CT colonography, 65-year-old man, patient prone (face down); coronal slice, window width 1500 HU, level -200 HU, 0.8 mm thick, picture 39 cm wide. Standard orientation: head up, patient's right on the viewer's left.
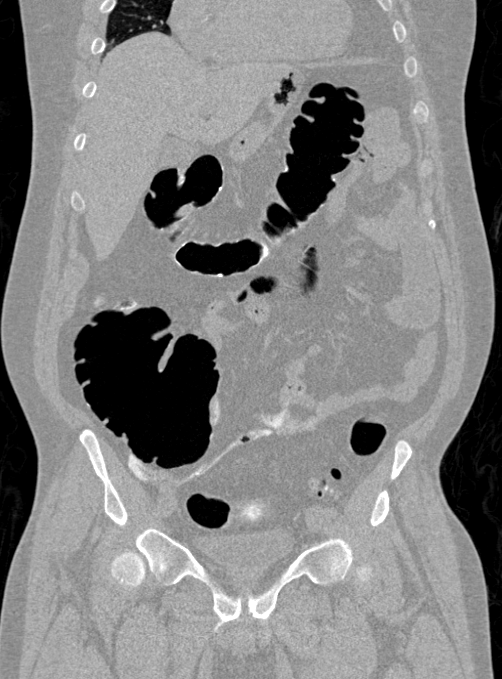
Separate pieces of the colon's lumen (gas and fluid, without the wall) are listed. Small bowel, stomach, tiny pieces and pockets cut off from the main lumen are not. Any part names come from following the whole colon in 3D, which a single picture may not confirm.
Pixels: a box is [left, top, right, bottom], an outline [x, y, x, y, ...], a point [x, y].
Colon lumen: 6 pieces.
| Part | Side | Place | Width | Content |
| --- | --- | --- | --- | --- |
| cecum near the ascending colon | on the patient's right | [75, 307, 218, 467] | 6.6 cm | gas-filled; some tagged residue lies along the wall |
| hepatic flexure | on the patient's right | outline [203, 156, 214, 157, 221, 170, 221, 182, 215, 194, 202, 205, 196, 205, 194, 200, 182, 204, 172, 214, 175, 219, 159, 227, 148, 216, 144, 203, 148, 194, 152, 199, 156, 198, 157, 195, 151, 188, 154, 177, 161, 171, 175, 169, 175, 185, 178, 190, 186, 180, 187, 170] | 2.7 cm | gas-filled; some tagged residue lies along the wall |
| transverse colon near the hepatic flexure | near the midline | [176, 240, 259, 274] | 2.2 cm | gas, with bright residue at its wall |
| sigmoid colon | on the patient's right | [187, 494, 228, 527] | 2.1 cm | no fluid |
| transverse colon near the splenic flexure | on the patient's left | outline [322, 83, 356, 93, 354, 96, 344, 92, 362, 107, 362, 120, 352, 118, 354, 124, 361, 126, 362, 133, 349, 135, 358, 145, 353, 152, 340, 154, 349, 161, 329, 175, 334, 185, 325, 199, 303, 219, 296, 217, 295, 225, 288, 221, 282, 229, 270, 221, 268, 209, 277, 204, 293, 213, 278, 191, 277, 182, 282, 173, 289, 171, 287, 155, 294, 154, 290, 140, 296, 126, 294, 120, 299, 116, 309, 123, 315, 121, 302, 112, 303, 104, 309, 100, 321, 104, 326, 100, 324, 95, 310, 96, 311, 90] | 3.8 cm | gas, with bright residue at its wall |
| junction of the sigmoid and descending colon | on the patient's left | [351, 422, 385, 454] | 2.3 cm | gas-filled, no fluid |